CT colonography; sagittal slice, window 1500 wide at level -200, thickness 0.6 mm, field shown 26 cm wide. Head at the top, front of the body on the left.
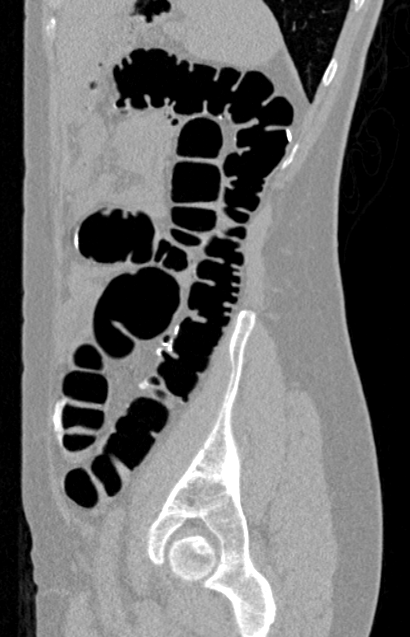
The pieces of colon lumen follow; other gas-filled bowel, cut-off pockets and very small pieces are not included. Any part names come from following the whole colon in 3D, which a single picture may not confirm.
In pixels: boxes by their left, top, right and bottom edges, outlines as x,y pairs in turn, points as (x, y).
Position: prone, as the fluid layers on the anterior side.
The plane lies 8 cm left of the midline. Colon lumen: 15 pieces.
1. Sigmoid colon: outline (60,401,64,401,65,406,94,409,95,411,97,409,103,413,99,427,75,424,62,428,61,433,63,435,92,436,93,441,84,448,72,450,60,444,57,438,58,432,54,424,55,408); 1.3 cm wide; fluid fills about 25%, tagged (470 HU), up to 8 mm deep, fluid at (l=54, t=401, r=65, b=441).
2. Sigmoid colon: (l=63, t=371, r=106, b=402); 1.8 cm wide; filled with gas.
3. Sigmoid colon: (l=65, t=469, r=96, b=506); 1.6 cm wide; gas only.
4. Transverse colon: (l=74, t=210, r=153, b=262); 2.9 cm wide; under 5% fluid, tagged bright, near 460 HU, up to 4 mm deep, fluid at (l=74, t=229, r=79, b=247).
5. Sigmoid colon: (l=75, t=345, r=101, b=369); 1.4 cm wide; gas only.
6. Sigmoid colon: outline (139,398,160,403,166,409,166,420,158,431,148,431,153,441,132,468,113,453,108,454,120,482,119,489,109,495,105,484,95,475,92,464,97,456,104,453,110,436,116,433,118,420,127,415,131,404); 2.3 cm wide; gas only.
7. Sigmoid colon: (l=94, t=267, r=178, b=356); 3.7 cm wide; filled with gas.
8. Descending colon running into the splenic flexure: outline (136,50,162,50,176,65,187,62,190,72,195,64,212,67,213,81,230,67,239,72,231,92,247,72,260,72,272,85,260,105,277,97,290,104,290,124,263,127,284,130,287,143,254,193,255,208,234,207,248,215,245,222,225,210,226,188,233,189,238,177,227,176,224,164,228,155,251,149,237,145,237,134,258,125,258,118,235,122,230,102,214,115,205,98,201,111,181,113,174,110,175,99,169,103,166,96,157,107,148,93,142,95,146,106,133,106,130,97,118,106,114,69,124,68,124,58,130,65); 2.7 cm wide; gas-filled; some tagged residue lies along the wall.
9. Transverse colon: outline (161,240,164,240,171,247,180,249,185,253,186,266,183,269,176,270,173,267,167,267,164,265,163,262,168,255,167,251,162,254,158,261,155,260,155,256,158,251); 1.2 cm wide; gas only.
10. Descending colon near the sigmoid colon: outline (215,236,237,244,233,251,241,254,242,262,240,265,231,262,229,266,236,270,231,274,239,278,238,283,231,281,230,285,238,290,230,292,235,302,221,303,230,309,222,313,228,321,220,327,221,335,207,356,205,368,195,371,196,380,185,401,170,391,158,367,165,361,163,351,172,359,179,358,173,346,184,319,203,324,208,321,197,308,189,307,188,300,195,282,216,285,214,280,197,274,199,263,206,259,225,262,205,251); 2.3 cm wide; gas, with bright residue at its wall.
11. Transverse colon: (l=171, t=229, r=199, b=244); 0.7 cm wide; gas only.
12. Transverse colon: (l=172, t=161, r=219, b=201); 2.4 cm wide; gas-filled, no fluid.
13. Transverse colon: (l=172, t=207, r=215, b=230); 1.4 cm wide; filled with gas.
14. Transverse colon near the splenic flexure: (l=177, t=118, r=221, b=157); 2.4 cm wide; gas only.
15. Descending colon: (l=227, t=228, r=244, b=238); 0.5 cm wide; gas-filled, no fluid.